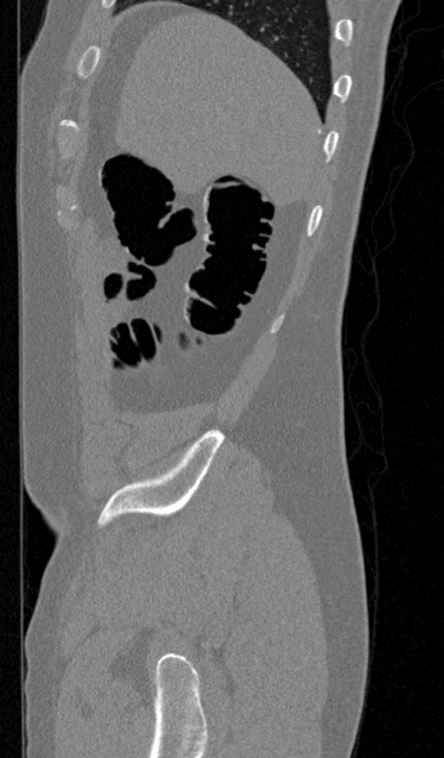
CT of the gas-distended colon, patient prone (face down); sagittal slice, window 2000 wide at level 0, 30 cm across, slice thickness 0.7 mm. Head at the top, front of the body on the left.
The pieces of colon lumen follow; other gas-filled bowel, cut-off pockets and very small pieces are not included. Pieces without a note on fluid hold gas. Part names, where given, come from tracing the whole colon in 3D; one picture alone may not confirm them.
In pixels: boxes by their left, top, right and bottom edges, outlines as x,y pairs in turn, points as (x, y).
The plane lies 12 cm right of the midline. Colon lumen: 3 pieces.
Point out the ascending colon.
Outline (241,184,255,189,260,200,273,207,270,219,258,220,271,230,258,233,268,238,264,247,251,244,254,251,265,255,258,258,265,266,254,292,243,290,249,300,237,303,239,314,229,329,208,333,196,329,191,313,185,313,186,308,191,310,194,300,217,307,190,286,191,277,204,270,206,259,212,256,208,245,216,243,210,239,212,225,205,223,203,201,212,189), 3.5 cm wide, under 5% fluid, up to 6 mm deep, fluid at (l=202, t=193, r=210, b=214).
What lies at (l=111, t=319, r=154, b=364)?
Cecum, 1.4 cm wide.
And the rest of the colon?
Transverse colon, outline (120,155,137,158,170,182,174,195,164,202,170,207,158,220,159,230,182,209,190,209,192,214,194,235,176,244,162,263,149,264,144,256,138,258,119,238,116,213,108,190,99,182,99,173,109,159), 3.8 cm wide, a trace of fluid.